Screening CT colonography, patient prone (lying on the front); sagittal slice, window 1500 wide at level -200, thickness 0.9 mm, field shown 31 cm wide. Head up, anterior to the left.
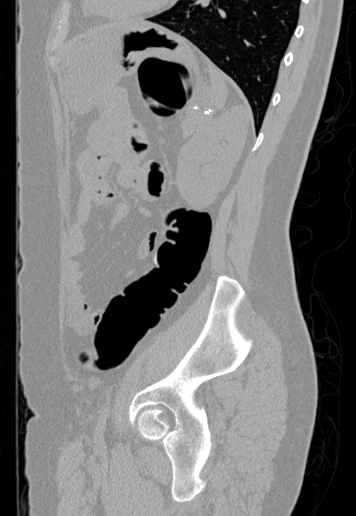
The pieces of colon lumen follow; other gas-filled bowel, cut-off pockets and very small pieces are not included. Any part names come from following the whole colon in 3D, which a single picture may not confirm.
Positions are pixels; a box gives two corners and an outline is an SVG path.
The plane lies 7 cm left of the midline. The open lumen of the colon shows in 3 places.
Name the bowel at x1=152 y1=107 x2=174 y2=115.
Left colic (splenic) flexure running into the transverse colon, 0.7 cm wide, no fluid.
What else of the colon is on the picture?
Descending colon near the sigmoid colon, outline M181 208L207 213L210 218L208 245L195 277L182 283L185 287L181 292L169 288L176 294L173 304L162 308L158 321L136 341L123 360L115 366L99 368L95 337L103 314L113 298L126 295L125 288L160 267L158 249L165 242L176 243L167 237V231L179 232L173 226L177 219L174 217L168 224L167 218Z, 4.0 cm wide, gas only.
Left colic (splenic) flexure running into the transverse colon, x1=138 y1=58 x2=187 y2=108, 3.3 cm wide, no fluid.